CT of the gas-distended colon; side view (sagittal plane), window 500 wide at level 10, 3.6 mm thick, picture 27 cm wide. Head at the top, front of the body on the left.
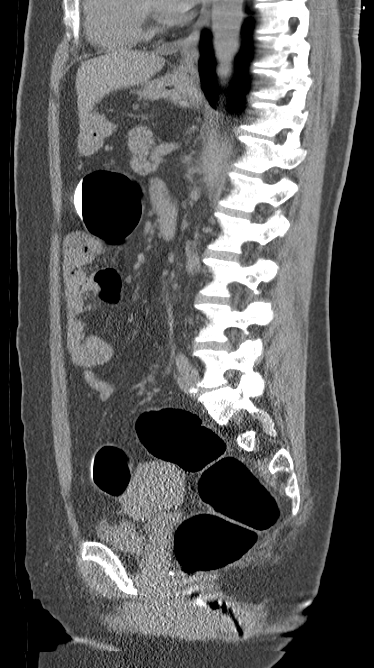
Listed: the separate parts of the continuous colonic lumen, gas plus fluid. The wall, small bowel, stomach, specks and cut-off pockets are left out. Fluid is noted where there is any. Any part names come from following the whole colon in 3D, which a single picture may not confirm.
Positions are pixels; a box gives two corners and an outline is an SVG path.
Position: prone, as the fluid layers on the anterior side.
The plane lies 2 cm left of the midline. 5 separate pieces of colon lumen.
Transverse colon at x1=74 y1=172 x2=140 y2=236: 4.1 cm wide, fluid fills about 5%, contrast-tagged, about 1220 HU, up to 7 mm deep, fluid at x1=74 y1=182 x2=83 y2=219. Sigmoid colon at x1=94 y1=447 x2=129 y2=494: 2.4 cm wide, gas, with bright residue at its wall. Sigmoid colon near the rectum at x1=137 y1=410 x2=224 y2=471: 3.5 cm wide. Rectum at x1=175 y1=515 x2=255 y2=570: 3.7 cm wide. Rectum near the sigmoid colon at outline M227 458L240 464L273 501L277 514L267 527L256 528L216 509L203 499L199 487L202 476Z: 3.4 cm wide.